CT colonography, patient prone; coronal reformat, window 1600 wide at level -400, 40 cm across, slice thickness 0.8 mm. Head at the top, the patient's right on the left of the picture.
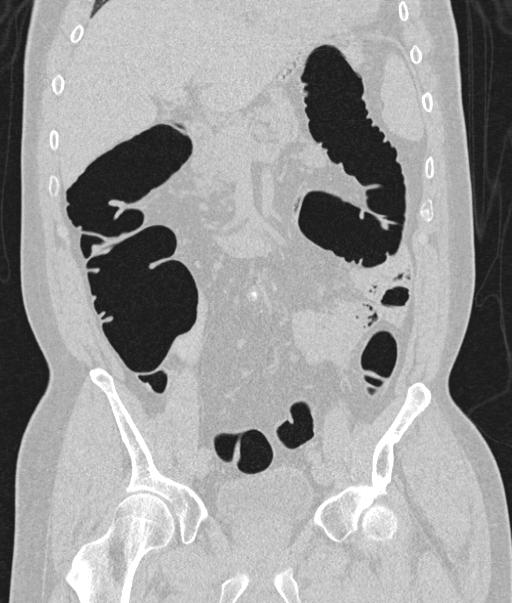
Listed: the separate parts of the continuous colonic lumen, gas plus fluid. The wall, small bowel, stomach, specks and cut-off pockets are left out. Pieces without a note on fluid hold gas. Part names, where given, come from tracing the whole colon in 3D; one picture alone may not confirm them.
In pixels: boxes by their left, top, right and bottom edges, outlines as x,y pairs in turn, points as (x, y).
8 separate pieces of colon lumen.
Transverse colon, on the patient's right, at outline (157,125,167,125,187,136,191,152,178,169,139,199,107,202,118,208,114,220,131,209,141,212,141,223,116,235,75,225,67,211,67,190,99,157): 4.4 cm wide. Cecum, on the patient's right, at (l=87, t=225, r=197, b=371): 6.0 cm wide. Sigmoid colon, near the midline, at (l=215, t=434, r=237, b=460): 1.5 cm wide. Sigmoid colon, near the midline, at (l=238, t=430, r=271, b=472): 2.5 cm wide. Sigmoid colon, on the patient's left, at outline (300,402,304,403,308,408,312,421,312,435,302,443,294,447,289,447,279,437,277,431,286,421,291,425,294,423,291,407): 1.7 cm wide. Splenic flexure running into the transverse colon, on the patient's left, at outline (325,45,338,50,360,78,365,118,383,134,382,142,388,141,395,149,394,160,404,185,404,218,397,248,391,254,386,251,385,259,371,266,363,265,362,257,357,262,348,261,318,245,299,225,303,201,312,191,327,193,358,208,361,220,365,212,372,215,384,230,389,229,389,224,398,223,368,206,367,190,382,185,363,184,347,173,343,163,334,162,323,142,317,141,310,131,305,110,308,84,301,77,309,56): 4.4 cm wide. Sigmoid colon near the descending colon, on the patient's left, at (l=362, t=332, r=396, b=377): 2.5 cm wide. Sigmoid colon, on the patient's left, at (l=365, t=377, r=381, b=385): 0.5 cm wide.